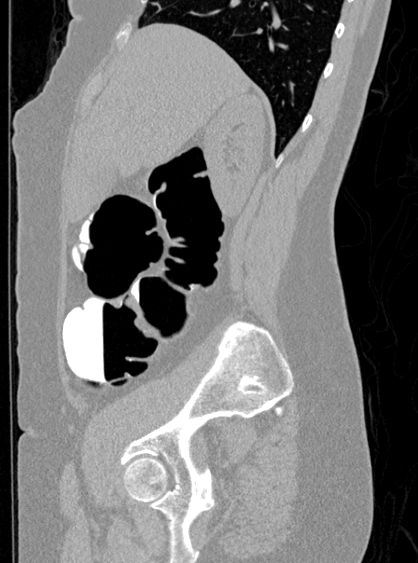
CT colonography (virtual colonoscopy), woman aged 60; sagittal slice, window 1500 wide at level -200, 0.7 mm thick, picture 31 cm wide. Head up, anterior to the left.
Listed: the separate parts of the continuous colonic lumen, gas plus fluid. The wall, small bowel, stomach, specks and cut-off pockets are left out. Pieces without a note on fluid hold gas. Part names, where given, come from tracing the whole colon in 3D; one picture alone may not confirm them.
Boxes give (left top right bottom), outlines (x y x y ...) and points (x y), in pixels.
Patient prone (lying on the front): fluid settles along the anterior wall.
The plane lies 6 cm right of the midline. 4 separate pieces of colon lumen.
1. Cecum: (62 300 157 381); 5.1 cm wide; fluid fills about 50%, contrast-tagged, about 830 HU, up to 33 mm deep, fluid at (62 300 106 380).
2. Transverse colon: (72 195 162 298); 4.1 cm wide; about 10% fluid, tagged bright, near 680 HU, up to 14 mm deep, fluid at (80 212 95 242) and (72 247 90 270).
3. Cecum near the ascending colon: (132 277 185 336); 3.0 cm wide; 5% of it is fluid, tagged bright, near 950 HU, up to 6 mm deep, fluid at (132 282 139 299).
4. Stretch from the right colic (hepatic) flexure to the cecum-ascending junction: outline (193 148 200 149 206 168 192 177 208 178 223 230 217 237 219 247 212 264 216 275 212 282 205 286 189 283 189 288 185 288 172 282 166 276 171 269 162 266 166 259 186 262 170 254 171 247 186 248 181 243 186 239 181 235 170 236 167 219 157 206 157 196 166 190 166 181 151 192 149 179 155 168); 3.9 cm wide; gas, with bright residue at its wall.